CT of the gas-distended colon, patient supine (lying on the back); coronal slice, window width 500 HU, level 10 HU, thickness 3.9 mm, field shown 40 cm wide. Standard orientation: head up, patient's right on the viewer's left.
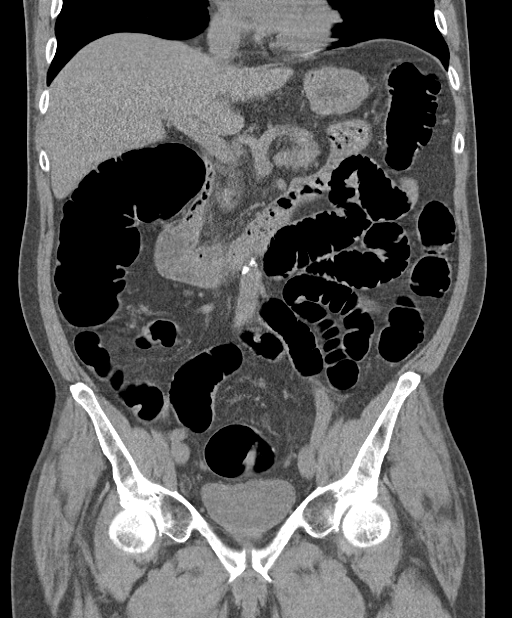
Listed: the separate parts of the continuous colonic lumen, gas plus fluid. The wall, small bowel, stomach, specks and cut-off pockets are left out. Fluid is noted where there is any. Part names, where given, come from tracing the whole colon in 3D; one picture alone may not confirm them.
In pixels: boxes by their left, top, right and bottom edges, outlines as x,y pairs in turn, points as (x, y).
8 separate pieces of colon lumen.
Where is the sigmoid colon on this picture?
On the patient's right, outline (202,354,206,354,214,361,221,378,212,384,208,392,210,421,205,429,199,431,180,419,170,391,177,373), 2.9 cm wide; near the midline, (l=212, t=346, r=240, b=372), 1.7 cm wide.
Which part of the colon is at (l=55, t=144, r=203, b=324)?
Hepatic flexure running into the ascending colon, 5.1 cm wide.
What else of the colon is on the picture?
Upper rectum or lowest sigmoid colon, near the midline, (l=206, t=426, r=253, b=476), 2.9 cm wide.
Descending colon near the sigmoid colon, on the patient's left, (l=379, t=309, r=422, b=360), 2.4 cm wide.
Descending colon running into the splenic flexure, on the patient's left, outline (404,63,411,64,422,78,437,82,438,90,433,92,428,87,423,90,427,96,433,97,429,102,436,104,434,112,424,111,426,116,434,117,433,124,421,124,423,129,430,130,430,134,424,143,419,139,414,141,415,146,408,154,410,158,406,167,395,168,387,161,392,147,387,131,394,98,390,91,396,92,389,80), 2.7 cm wide.
Descending colon, on the patient's left, (l=413, t=258, r=448, b=295), 2.2 cm wide.
Descending colon, on the patient's left, (l=419, t=203, r=453, b=243), 2.5 cm wide.